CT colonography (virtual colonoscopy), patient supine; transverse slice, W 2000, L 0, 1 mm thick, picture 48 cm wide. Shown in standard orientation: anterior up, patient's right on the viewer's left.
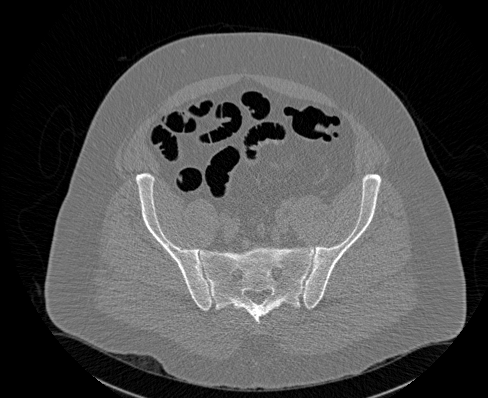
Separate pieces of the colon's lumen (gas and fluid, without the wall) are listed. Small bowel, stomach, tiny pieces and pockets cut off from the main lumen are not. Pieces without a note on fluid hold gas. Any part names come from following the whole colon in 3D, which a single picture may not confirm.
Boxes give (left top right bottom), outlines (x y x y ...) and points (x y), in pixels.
Level: about 7 cm below the top of the iliac crests. 2 separate pieces of colon lumen.
Sigmoid colon, on the patient's right, at outline (228 146 235 149 239 157 231 169 226 172 228 176 227 181 223 184 223 193 215 196 206 180 206 169 211 164 212 158): 2.1 cm wide. Sigmoid colon, on the patient's left, at outline (310 106 319 110 325 116 334 116 338 118 339 122 335 125 330 122 327 126 325 126 322 123 317 122 313 127 313 131 328 135 330 137 329 140 324 139 322 135 312 138 298 133 292 125 293 115 287 115 284 112 284 109 288 107 302 112): 2.1 cm wide.